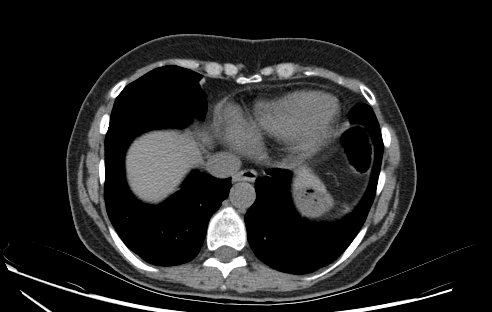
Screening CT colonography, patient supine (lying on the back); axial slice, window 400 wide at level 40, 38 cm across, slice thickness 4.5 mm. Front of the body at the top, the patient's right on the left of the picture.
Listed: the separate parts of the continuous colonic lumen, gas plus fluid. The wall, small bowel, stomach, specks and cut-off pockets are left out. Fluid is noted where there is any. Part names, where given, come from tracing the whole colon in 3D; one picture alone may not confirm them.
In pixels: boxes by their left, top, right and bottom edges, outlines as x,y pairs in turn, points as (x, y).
The slice lies about 21 cm above the top of the iliac crests. Colon lumen: one piece.
1. Left colic (splenic) flexure, on the patient's left: outline (356,130,361,132,362,138,365,141,353,152,354,153,359,151,365,147,368,148,368,158,366,164,361,168,359,168,351,161,351,156,354,153,348,152,348,148,345,143,347,136,351,132,354,132); 1.2 cm wide.